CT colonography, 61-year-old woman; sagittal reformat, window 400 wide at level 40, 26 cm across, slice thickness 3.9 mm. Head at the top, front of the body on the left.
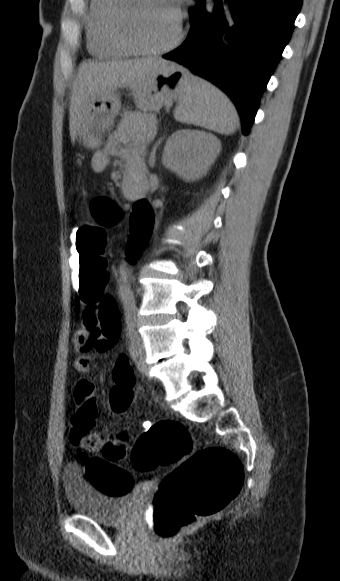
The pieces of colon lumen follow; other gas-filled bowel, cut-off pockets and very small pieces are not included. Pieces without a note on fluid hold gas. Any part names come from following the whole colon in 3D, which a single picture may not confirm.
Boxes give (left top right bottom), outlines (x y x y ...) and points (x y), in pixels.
Patient prone (lying on the front): fluid settles along the anterior wall.
The plane lies 2 cm left of the midline. 4 separate pieces of colon lumen.
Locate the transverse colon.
(70 228 106 301), 2.5 cm wide, 20% of it is fluid, contrast-tagged, about 1290 HU, up to 9 mm deep, fluid at (70 228 81 291).
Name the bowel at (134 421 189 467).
Sigmoid colon, 2.8 cm wide, gas-filled; some tagged residue lies along the wall.
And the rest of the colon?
Sigmoid colon, (87 460 130 493), 2.0 cm wide.
Rectum, outline (211 449 224 450 237 459 242 473 237 493 215 510 187 511 192 520 163 532 157 527 155 518 161 484 195 455), 4.3 cm wide, gas, with bright residue at its wall.